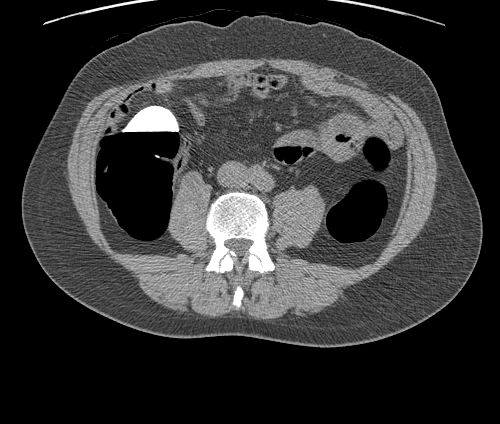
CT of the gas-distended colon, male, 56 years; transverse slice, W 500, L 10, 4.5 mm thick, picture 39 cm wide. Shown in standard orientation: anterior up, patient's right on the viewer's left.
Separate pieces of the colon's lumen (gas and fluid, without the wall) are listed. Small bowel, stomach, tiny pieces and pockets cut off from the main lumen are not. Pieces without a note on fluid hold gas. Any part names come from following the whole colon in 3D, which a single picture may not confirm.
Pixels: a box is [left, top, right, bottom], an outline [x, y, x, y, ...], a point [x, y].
Position: prone (face down), as the fluid layers on the front side.
The slice lies about 1 cm above the top of the iliac crests. 3 separate pieces of colon lumen.
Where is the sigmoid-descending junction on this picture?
On the patient's left, [366, 141, 387, 163], 1.4 cm wide.
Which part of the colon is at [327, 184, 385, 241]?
Descending colon, 3.4 cm wide.
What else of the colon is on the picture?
Stretch from the ascending colon to the cecum, on the patient's right, [97, 106, 178, 239], 4.7 cm wide, about 15% fluid, tagged (980 HU), up to 22 mm deep, fluid at [122, 106, 177, 133].